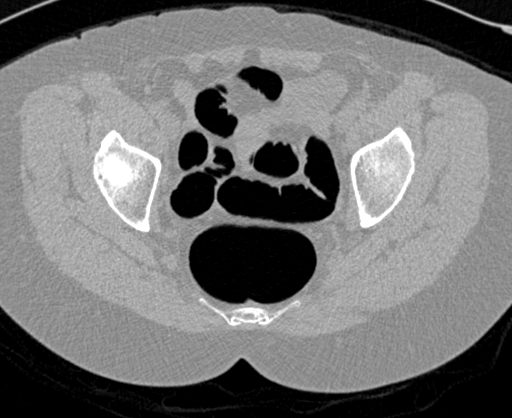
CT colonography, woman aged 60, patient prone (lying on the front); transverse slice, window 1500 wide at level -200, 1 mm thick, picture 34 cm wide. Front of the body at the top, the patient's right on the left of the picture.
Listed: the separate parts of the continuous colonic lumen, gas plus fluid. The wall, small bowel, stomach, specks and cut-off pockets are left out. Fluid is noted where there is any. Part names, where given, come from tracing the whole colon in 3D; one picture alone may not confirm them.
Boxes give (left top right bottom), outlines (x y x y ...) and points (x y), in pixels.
Level: about 12 cm below the iliac crests. One piece of colon lumen.
1. Loop of colon, across the midline: (189 226 315 302); 4.8 cm wide.